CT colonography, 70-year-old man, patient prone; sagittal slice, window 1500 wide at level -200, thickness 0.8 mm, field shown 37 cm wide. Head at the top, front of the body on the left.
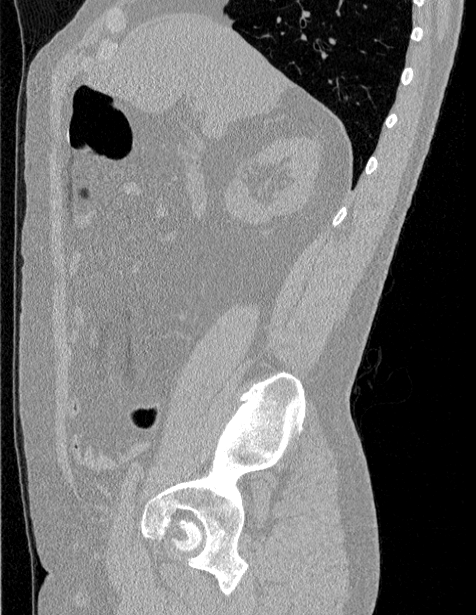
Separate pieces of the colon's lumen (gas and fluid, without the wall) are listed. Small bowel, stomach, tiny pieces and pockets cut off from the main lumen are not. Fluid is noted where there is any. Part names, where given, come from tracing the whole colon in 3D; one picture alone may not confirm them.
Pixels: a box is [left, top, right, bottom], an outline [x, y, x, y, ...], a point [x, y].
The plane lies 6 cm right of the midline. 2 separate pieces of colon lumen.
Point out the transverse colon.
[67, 86, 131, 159], 3.5 cm wide.
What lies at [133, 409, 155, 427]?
Sigmoid colon, 1.3 cm wide.